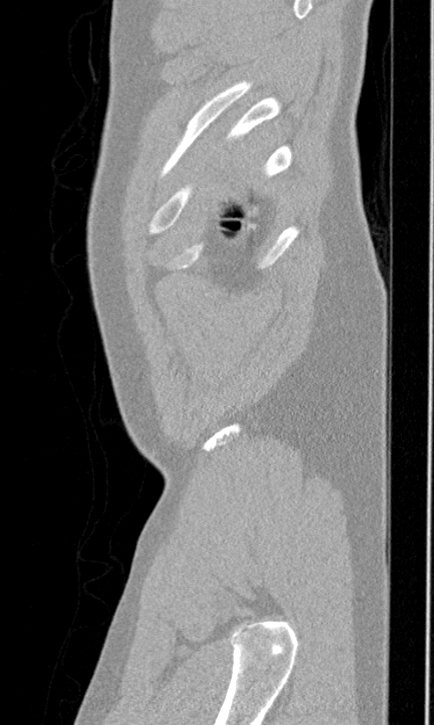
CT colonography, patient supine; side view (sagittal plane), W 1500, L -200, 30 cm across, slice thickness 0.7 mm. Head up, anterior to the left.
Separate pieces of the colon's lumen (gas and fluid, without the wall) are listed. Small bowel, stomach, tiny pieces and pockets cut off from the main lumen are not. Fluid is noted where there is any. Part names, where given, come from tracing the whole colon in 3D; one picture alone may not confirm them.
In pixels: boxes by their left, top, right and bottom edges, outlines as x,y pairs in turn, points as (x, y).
The plane lies 15 cm left of the midline. One piece of colon lumen.
Descending colon at (l=222, t=222, r=239, b=230): 0.7 cm wide.